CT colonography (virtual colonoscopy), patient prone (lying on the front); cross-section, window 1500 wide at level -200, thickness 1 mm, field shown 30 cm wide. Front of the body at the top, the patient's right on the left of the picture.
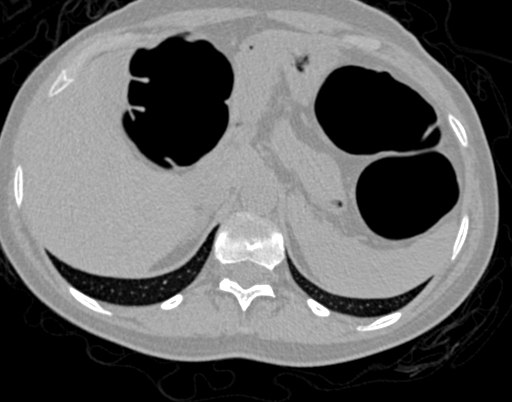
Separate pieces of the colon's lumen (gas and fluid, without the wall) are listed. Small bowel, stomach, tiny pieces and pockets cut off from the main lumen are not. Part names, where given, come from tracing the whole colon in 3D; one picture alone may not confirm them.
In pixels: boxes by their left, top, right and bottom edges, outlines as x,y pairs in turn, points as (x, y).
The slice lies about 16 cm above the top of the iliac crests. 3 separate pieces of colon lumen.
| Part | Side | Place | Width | Content |
| --- | --- | --- | --- | --- |
| hepatic flexure | on the patient's right | (l=123, t=37, r=232, b=167) | 4.7 cm | filled with gas |
| transverse colon near the splenic flexure | on the patient's left | (l=315, t=66, r=439, b=153) | 4.9 cm | filled with gas |
| descending colon near the splenic flexure | on the patient's left | (l=356, t=152, r=458, b=238) | 4.8 cm | gas only |
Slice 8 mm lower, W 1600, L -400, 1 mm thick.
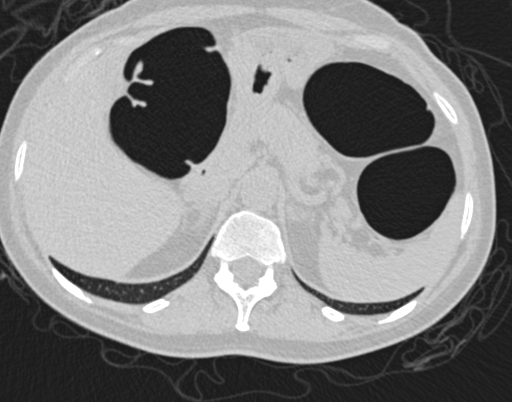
The open lumen of the colon shows in 3 places.
| Part | Side | Place | Width | Content |
| --- | --- | --- | --- | --- |
| hepatic flexure | on the patient's right | (l=110, t=28, r=229, b=178) | 4.7 cm | gas-filled, no fluid |
| transverse colon near the splenic flexure | on the patient's left | (l=304, t=63, r=433, b=156) | 5.2 cm | gas only |
| descending colon near the splenic flexure | on the patient's left | (l=358, t=147, r=454, b=238) | 4.8 cm | no fluid |
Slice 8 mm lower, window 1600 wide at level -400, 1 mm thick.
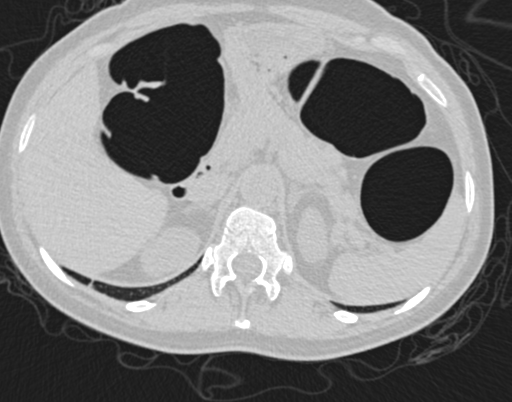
Colon lumen: 4 pieces.
| Part | Side | Place | Width | Content |
| --- | --- | --- | --- | --- |
| hepatic flexure running into the ascending colon | on the patient's right | (l=102, t=24, r=223, b=182) | 4.6 cm | no fluid |
| transverse colon | on the patient's left | outline (309,61,317,62,318,64,299,98,296,100,293,97,289,88,289,78,291,73,299,65) | 1.1 cm | filled with gas |
| transverse colon | on the patient's left | (l=301, t=59, r=424, b=157) | 5.2 cm | gas-filled, no fluid |
| descending colon | on the patient's left | (l=361, t=147, r=452, b=240) | 4.9 cm | filled with gas |